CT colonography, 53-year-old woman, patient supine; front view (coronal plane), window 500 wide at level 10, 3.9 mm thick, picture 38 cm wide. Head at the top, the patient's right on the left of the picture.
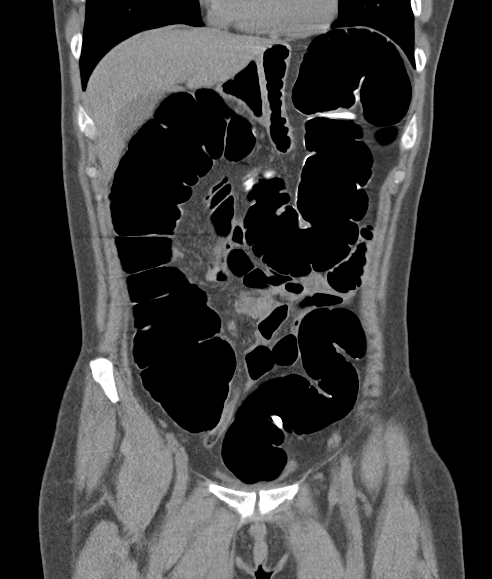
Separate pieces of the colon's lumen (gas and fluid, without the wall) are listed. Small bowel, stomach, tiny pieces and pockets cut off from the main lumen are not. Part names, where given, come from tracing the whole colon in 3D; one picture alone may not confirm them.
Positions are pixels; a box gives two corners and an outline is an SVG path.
7 separate pieces of colon lumen.
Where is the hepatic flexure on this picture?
Hepatic flexure running into the ascending colon, on the patient's right, outline M203 90L215 94L228 112L222 117L221 153L213 157L203 141L199 144L211 161L210 167L202 175L196 172L193 183L180 181L190 192L185 200L175 204L178 215L168 233H118L110 196L132 138L151 120L164 130L170 128L155 116L170 96L186 93L198 104L197 93Z, 5.2 cm wide, no fluid; near the midline, x1=226 y1=117 x2=254 y2=159, 2.0 cm wide, no fluid.
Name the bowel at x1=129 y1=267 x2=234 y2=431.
Cecum, 5.7 cm wide, filled with gas.
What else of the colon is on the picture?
Ascending colon, on the patient's right, x1=117 y1=238 x2=169 y2=272, 2.4 cm wide, gas only.
Sigmoid colon, on the patient's left, outline M323 308L329 313L334 309L350 313L363 334L364 347L359 356L349 353L335 340L329 343L333 353L355 372L354 401L342 416L300 434L292 424L290 430L285 428L279 415H267L266 419L282 433L278 444L270 441L269 445L282 451L284 463L270 479L246 481L226 464L223 445L243 407L264 386L297 376L306 380V387L312 386L318 396L333 399L319 384L323 378H315L307 371L299 339L304 319Z, 3.7 cm wide, gas, with bright residue at its wall.
Transverse colon, on the patient's left, outline M334 113L355 116L343 121L358 128L353 140L370 158L368 177L354 182L366 207L358 219L347 218L356 225V238L326 269L315 270L310 261L305 274L279 272L263 260L264 252L255 253L256 242L247 240L252 226L246 217L258 199L252 196L255 188L244 183L250 172L269 171L283 188L275 193L287 197L274 216L291 207L296 228L310 230L313 223L298 207L299 185L308 158L321 154L307 148L306 126L316 118L341 121L326 116Z, 4.5 cm wide, a little fluid, tagged bright, near 580 HU, fluid at x1=326 y1=113 x2=355 y2=120 and x1=244 y1=177 x2=260 y2=187.
Stretch from the descending colon to the transverse colon, on the patient's left, x1=293 y1=30 x2=409 y2=125, 4.3 cm wide, gas-filled; some tagged residue lies along the wall.